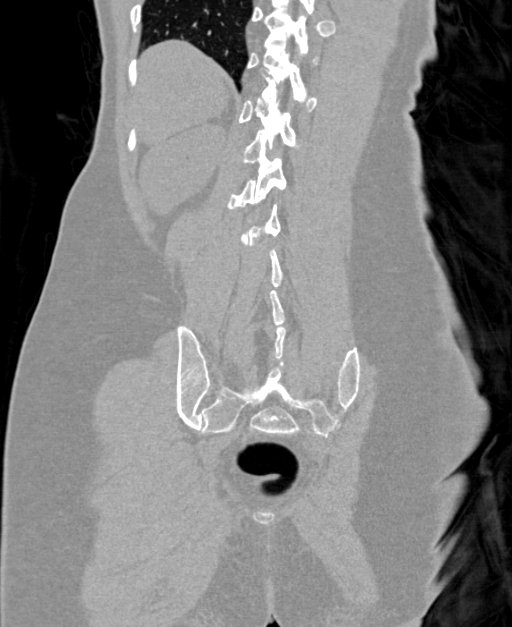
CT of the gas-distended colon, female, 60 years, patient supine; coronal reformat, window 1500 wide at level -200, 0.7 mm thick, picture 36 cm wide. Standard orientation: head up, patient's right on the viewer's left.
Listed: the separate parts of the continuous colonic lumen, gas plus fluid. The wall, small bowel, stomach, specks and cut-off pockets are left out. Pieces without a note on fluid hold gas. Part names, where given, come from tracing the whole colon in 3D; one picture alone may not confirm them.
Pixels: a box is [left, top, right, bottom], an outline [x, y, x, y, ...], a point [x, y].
The open lumen of the colon shows in one place.
| Part | Side | Place | Width |
| --- | --- | --- | --- |
| rectum near the sigmoid colon | near the midline | outline [264, 443, 276, 444, 285, 448, 294, 457, 296, 463, 293, 479, 278, 492, 267, 491, 265, 484, 275, 483, 282, 477, 280, 473, 250, 473, 243, 470, 238, 463, 239, 456, 244, 450, 255, 444] | 2.1 cm |